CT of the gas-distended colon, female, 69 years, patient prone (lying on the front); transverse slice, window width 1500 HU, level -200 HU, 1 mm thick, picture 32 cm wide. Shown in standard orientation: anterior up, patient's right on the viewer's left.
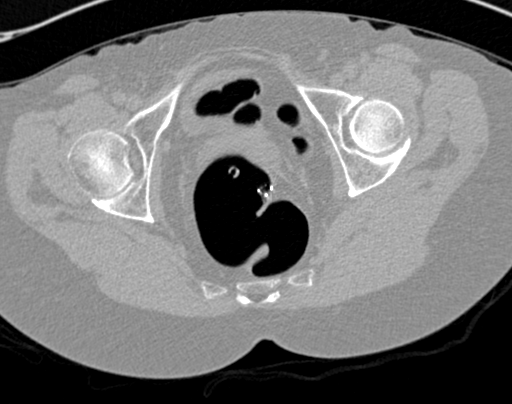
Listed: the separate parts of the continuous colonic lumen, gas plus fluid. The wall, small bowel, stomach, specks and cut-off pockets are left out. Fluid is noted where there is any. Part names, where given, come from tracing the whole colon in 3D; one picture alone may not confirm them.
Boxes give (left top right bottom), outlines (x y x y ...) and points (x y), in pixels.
Level: about 12 cm below the top of the iliac crests. 2 separate pieces of colon lumen.
1. Rectum near the sigmoid colon, near the midline: outline (227 157 242 158 267 176 268 188 264 188 265 182 256 188 261 199 254 213 257 218 271 204 281 201 289 202 304 216 304 250 286 269 266 275 253 272 253 267 269 255 267 242 235 265 220 262 207 249 196 219 194 194 207 168); 3.9 cm wide.
2. Sigmoid colon, near the midline: (278 105 296 123); 1.0 cm wide.